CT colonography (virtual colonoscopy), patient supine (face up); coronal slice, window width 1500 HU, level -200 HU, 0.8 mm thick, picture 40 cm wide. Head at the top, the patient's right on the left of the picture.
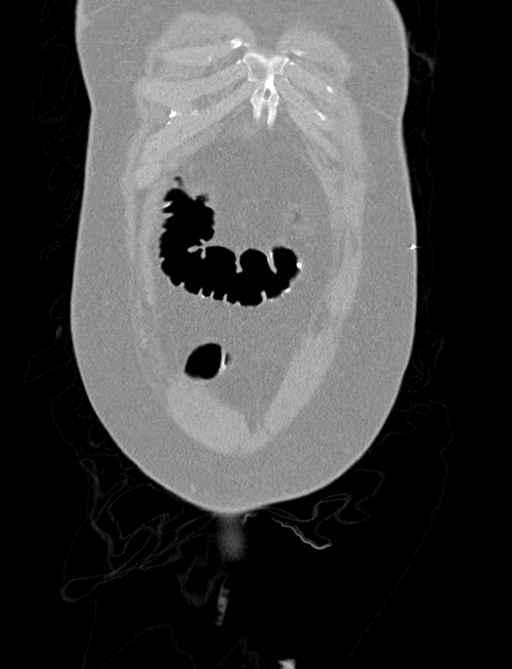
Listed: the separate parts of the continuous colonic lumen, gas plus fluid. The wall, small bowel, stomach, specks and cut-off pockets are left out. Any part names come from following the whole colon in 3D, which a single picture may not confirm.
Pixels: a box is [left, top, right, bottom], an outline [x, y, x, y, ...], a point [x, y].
2 separate pieces of colon lumen.
Transverse colon near the right colic (hepatic) flexure, across the midline, at outline [173, 190, 193, 201, 201, 197, 212, 211, 211, 237, 200, 238, 201, 244, 187, 252, 201, 249, 204, 259, 208, 247, 227, 249, 239, 274, 241, 255, 255, 250, 275, 275, 274, 250, 287, 249, 297, 269, 288, 285, 270, 297, 262, 289, 259, 302, 242, 304, 227, 300, 226, 292, 219, 299, 213, 289, 205, 295, 201, 286, 194, 293, 184, 281, 173, 283, 160, 255, 164, 225, 174, 215, 164, 210, 173, 202, 166, 200]: 3.0 cm wide, gas-filled; some tagged residue lies along the wall. Cecum, on the patient's right, at [186, 344, 220, 377]: 2.3 cm wide, gas-filled; some tagged residue lies along the wall.